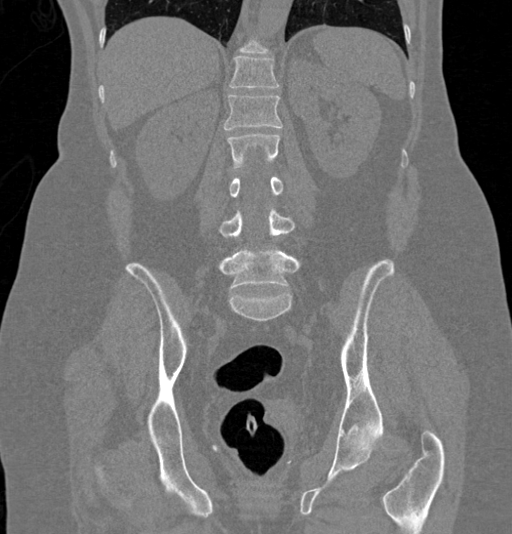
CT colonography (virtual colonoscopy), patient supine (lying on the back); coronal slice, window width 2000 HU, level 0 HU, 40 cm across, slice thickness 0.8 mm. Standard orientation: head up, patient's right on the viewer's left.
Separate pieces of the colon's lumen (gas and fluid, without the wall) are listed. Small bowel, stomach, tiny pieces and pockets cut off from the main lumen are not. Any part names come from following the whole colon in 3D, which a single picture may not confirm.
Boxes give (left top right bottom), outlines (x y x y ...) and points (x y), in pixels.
The open lumen of the colon shows in 2 places.
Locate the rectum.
Near the midline, outline (246 400 256 401 262 406 262 421 275 429 282 440 281 454 262 474 244 463 238 449 230 446 221 432 230 410), 3.4 cm wide, gas-filled; some tagged residue lies along the wall.
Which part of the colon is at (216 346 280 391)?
Sigmoid colon, 2.6 cm wide, filled with gas.